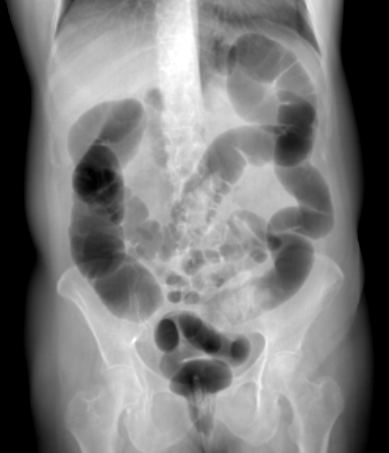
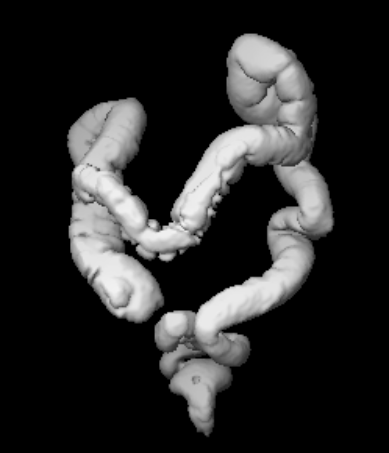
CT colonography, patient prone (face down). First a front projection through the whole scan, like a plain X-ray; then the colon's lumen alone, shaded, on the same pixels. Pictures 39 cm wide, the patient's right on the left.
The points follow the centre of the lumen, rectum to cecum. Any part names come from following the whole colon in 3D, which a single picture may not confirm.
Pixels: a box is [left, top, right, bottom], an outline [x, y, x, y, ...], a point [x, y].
Rectum: [207, 426] to [206, 391] to [200, 378] to [195, 376].
Rectosigmoid region: [195, 376] to [179, 353] to [203, 337].
Sigmoid colon: [203, 337] to [171, 333] to [167, 336] to [188, 322] to [201, 337] to [230, 346] to [237, 353] to [213, 343] to [213, 311] to [246, 297].
Sigmoid-descending junction: [246, 297] to [280, 283] to [293, 258] to [286, 249].
Descending colon: [286, 249] to [290, 218] to [317, 223] to [313, 193] to [293, 172] to [300, 137] to [279, 113] to [249, 95] to [246, 76].
Splenic flexure: [246, 76] to [256, 52] to [286, 71] to [295, 87].
Transverse colon: [295, 87] to [296, 124] to [277, 145] to [245, 139] to [216, 166] to [198, 199] to [182, 233] to [147, 236] to [124, 206] to [95, 182] to [94, 170] to [117, 142] to [127, 126].
Right colic (hepatic) flexure: [127, 126] to [110, 116] to [88, 135].
Ascending colon: [88, 135] to [103, 169] to [105, 206] to [100, 231].
Cecum-ascending junction: [100, 231] to [97, 255].
Cecum: [97, 255] to [116, 282].
Length along the centre, lowest rectum to cecum: 177 cm. Gas 1,660 mL, fluid 80 mL. The largest share of the fluid, 40 mL, is in the transverse colon. Widest in the cecum, 4.7 cm. The splenic flexure is 20 cm and the hepatic flexure 13 cm above the top of the iliac crests.